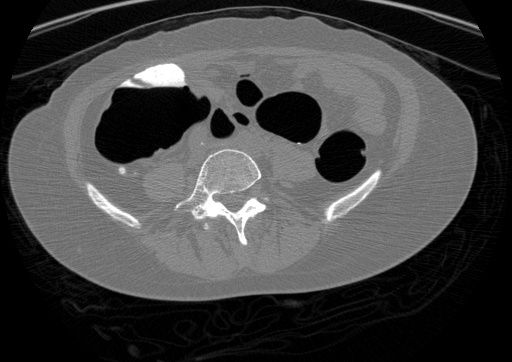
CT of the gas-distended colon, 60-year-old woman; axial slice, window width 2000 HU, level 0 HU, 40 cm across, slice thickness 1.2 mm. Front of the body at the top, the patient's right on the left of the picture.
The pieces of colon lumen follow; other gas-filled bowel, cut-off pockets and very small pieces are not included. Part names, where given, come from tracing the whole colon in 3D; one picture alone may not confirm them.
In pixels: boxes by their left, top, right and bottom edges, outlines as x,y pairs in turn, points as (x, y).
The fluid lies against the anterior wall of the bowel, so the patient is prone.
The slice lies about 1 cm below the top of the iliac crests. The open lumen of the colon shows in 3 places.
| Part | Side | Place | Width | Content |
| --- | --- | --- | --- | --- |
| cecum near the ascending colon | on the patient's right | outline (167,63,181,69,188,91,197,100,208,100,207,115,193,122,174,143,159,147,148,156,127,162,109,159,99,151,95,138,117,86,148,67) | 5.9 cm | 15% of it is fluid, contrast-tagged, about 1090 HU, up to 21 mm deep, fluid at (l=117, t=63, r=185, b=89) |
| sigmoid colon | on the patient's left | (l=256, t=92, r=320, b=142) | 3.7 cm | filled with gas |
| junction of the sigmoid and descending colon | on the patient's left | (l=315, t=131, r=364, b=181) | 3.1 cm | no fluid |